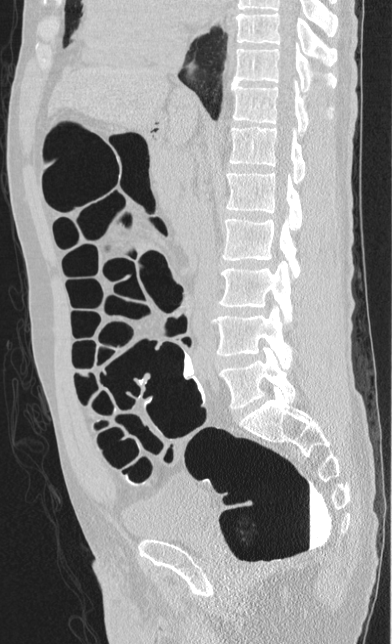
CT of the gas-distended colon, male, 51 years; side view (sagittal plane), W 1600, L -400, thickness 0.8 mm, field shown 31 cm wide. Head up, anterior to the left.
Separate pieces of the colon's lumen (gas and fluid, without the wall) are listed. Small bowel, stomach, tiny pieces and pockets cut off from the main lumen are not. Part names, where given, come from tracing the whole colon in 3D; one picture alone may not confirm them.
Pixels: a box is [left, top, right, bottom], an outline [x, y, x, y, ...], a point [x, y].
Position: supine (lying on the back), as the fluid layers on the back side.
The plane lies 1 cm right of the midline. 6 separate pieces of colon lumen.
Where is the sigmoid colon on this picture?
[92, 391, 112, 414], 1.4 cm wide, gas-filled, no fluid; outline [111, 428, 118, 428, 122, 432, 123, 435, 119, 439, 120, 441, 128, 438, 132, 439, 138, 449, 137, 455, 119, 468, 113, 466, 107, 460, 103, 454, 103, 449, 98, 443, 98, 435], 2.0 cm wide, gas only; outline [145, 339, 156, 342, 156, 351, 165, 342, 175, 344, 190, 359, 193, 373, 183, 378, 195, 383, 205, 418, 181, 436, 166, 436, 149, 415, 147, 405, 154, 396, 143, 397, 151, 378, 149, 372, 132, 378, 139, 393, 137, 396, 129, 390, 124, 392, 134, 399, 127, 409, 120, 408, 101, 382, 100, 374, 107, 375, 105, 369, 112, 361], 3.8 cm wide, under 5% fluid, tagged (1040 HU), up to 9 mm deep, fluid at [183, 354, 193, 377]; outline [144, 457, 147, 459, 151, 466, 150, 473, 146, 478, 141, 481, 134, 481, 129, 477, 129, 474, 127, 472, 123, 473, 123, 470, 133, 466, 141, 458], 1.4 cm wide, gas, with bright residue at its wall.
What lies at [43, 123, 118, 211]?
Right colic (hepatic) flexure, 4.8 cm wide, filled with gas.
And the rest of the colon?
Rectum near the sigmoid colon, outline [211, 427, 271, 450, 312, 483, 330, 517, 330, 532, 323, 544, 269, 560, 240, 559, 235, 555, 224, 537, 220, 516, 227, 510, 254, 503, 250, 499, 224, 503, 228, 491, 216, 490, 208, 477, 197, 479, 185, 462, 188, 443, 201, 430], 5.9 cm wide, 10% of it is fluid, tagged (880 HU), up to 20 mm deep, fluid at [307, 481, 331, 549].